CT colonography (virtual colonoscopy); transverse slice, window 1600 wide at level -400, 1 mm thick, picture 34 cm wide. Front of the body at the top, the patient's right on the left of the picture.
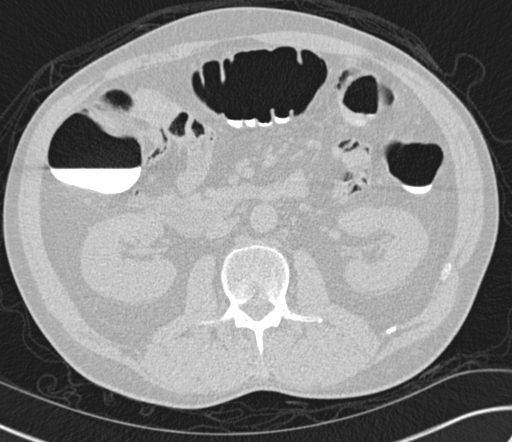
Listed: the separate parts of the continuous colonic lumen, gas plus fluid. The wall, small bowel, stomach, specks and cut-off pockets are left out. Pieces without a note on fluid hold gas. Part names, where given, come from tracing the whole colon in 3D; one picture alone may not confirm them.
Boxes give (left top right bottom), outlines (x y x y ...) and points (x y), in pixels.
Patient supine: fluid settles along the back wall.
The slice lies about 8 cm above the top of the iliac crests. The open lumen of the colon shows in 5 places.
1. Ascending colon, on the patient's right: (49 114 140 192); 4.2 cm wide; about 35% fluid, tagged (1060 HU), up to 19 mm deep, fluid at (52 165 139 192).
2. Ascending colon, on the patient's right: (106 91 130 107); 0.9 cm wide.
3. Transverse colon near the right colic (hepatic) flexure, across the midline: (193 47 326 126); 4.0 cm wide; fluid fills about 5%, tagged bright, near 820 HU, up to 6 mm deep, fluid at (274 116 288 122) and (229 118 270 126).
4. Transverse colon, on the patient's left: (344 76 376 117); 2.0 cm wide; almost all gas.
5. Descending colon, on the patient's left: (387 143 442 192); 2.8 cm wide; 10% of it is fluid, tagged bright, near 860 HU, up to 7 mm deep, fluid at (404 183 430 192).
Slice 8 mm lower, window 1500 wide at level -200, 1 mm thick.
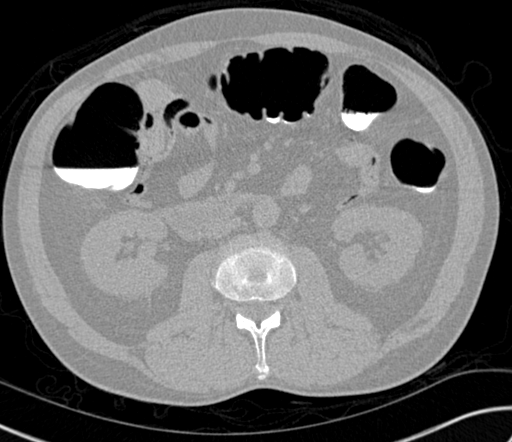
4 separate pieces of colon lumen.
1. Ascending colon, on the patient's right: (53 83 142 189); 4.7 cm wide; about 20% fluid, contrast-tagged, about 990 HU, up to 17 mm deep, fluid at (55 165 136 189).
2. Transverse colon, near the midline: (221 48 327 123); 4.2 cm wide; a little fluid, tagged (970 HU), up to 5 mm deep, fluid at (267 116 284 122).
3. Transverse colon, on the patient's left: (343 65 395 130); 2.9 cm wide; about 20% fluid, contrast-tagged, about 1070 HU, up to 14 mm deep, fluid at (343 110 382 130).
4. Descending colon, on the patient's left: (391 139 444 192); 2.8 cm wide; 5% of it is fluid, contrast-tagged, about 560 HU, up to 6 mm deep, fluid at (408 184 434 192).
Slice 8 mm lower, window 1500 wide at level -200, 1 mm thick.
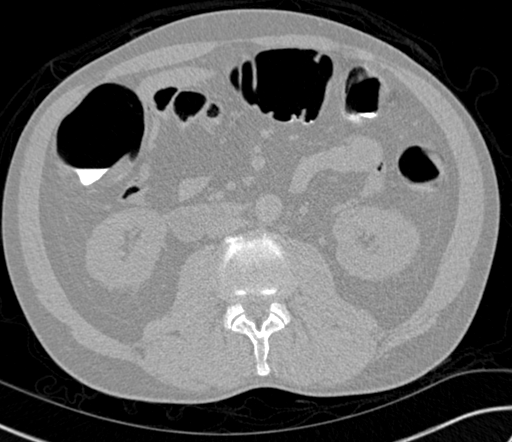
4 separate pieces of colon lumen.
1. Ascending colon, on the patient's right: (57 84 143 184); 4.5 cm wide; fluid fills about 5%, contrast-tagged, about 1140 HU, up to 12 mm deep, fluid at (74 167 108 184).
2. Transverse colon, near the midline: (242 49 331 121); 4.1 cm wide.
3. Transverse colon, on the patient's left: (346 78 379 120); 2.0 cm wide; 15% of it is fluid, tagged (420 HU), up to 7 mm deep, fluid at (347 111 375 120).
4. Descending colon, on the patient's left: (399 147 438 181); 1.9 cm wide.